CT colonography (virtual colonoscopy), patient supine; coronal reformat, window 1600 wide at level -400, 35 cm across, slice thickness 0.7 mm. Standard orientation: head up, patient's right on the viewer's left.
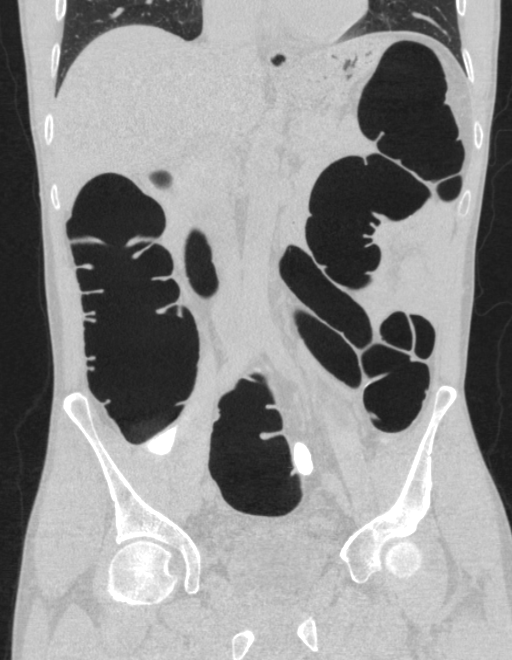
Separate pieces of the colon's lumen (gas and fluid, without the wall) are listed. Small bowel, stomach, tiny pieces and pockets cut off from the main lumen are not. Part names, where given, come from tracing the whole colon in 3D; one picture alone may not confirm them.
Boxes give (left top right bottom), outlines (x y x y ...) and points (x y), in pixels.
Colon lumen: 8 pieces.
Stretch from the right colic (hepatic) flexure to the cecum-ascending junction, on the patient's right, at outline (108 173 131 181 160 207 162 231 138 233 123 246 147 243 130 255 133 260 154 245 166 250 170 273 150 280 172 280 178 294 154 311 163 315 175 307 182 318 186 309 197 335 191 390 173 405 181 409 136 443 110 416 111 400 100 400 88 378 95 370 88 362 96 356 86 355 84 324 97 319 89 316 94 309 84 310 82 297 105 290 81 288 77 270 94 266 77 265 72 246 107 243 89 234 70 238 67 232 83 187): 6.8 cm wide, gas-filled, no fluid. Cecum near the ascending colon, on the patient's right, at (153 433 189 458): 1.5 cm wide, filled with fluid, contrast-tagged, about 1180 HU. Sigmoid colon near the rectum, near the midline, at (210 379 299 515): 4.8 cm wide, gas only. Sigmoid colon, on the patient's left, at (293 442 306 466): 0.8 cm wide, filled with fluid, tagged bright, near 1320 HU. Descending colon, on the patient's left, at outline (372 154 379 154 409 173 429 193 419 207 403 218 370 212 378 224 369 221 373 231 361 237 370 239 364 248 378 248 379 259 375 268 364 271 368 279 363 285 350 287 331 278 326 264 316 260 308 244 306 227 313 215 310 200 317 180 330 165 343 158 358 157 365 166): 4.3 cm wide, gas-filled, no fluid. Descending colon running into the left colic (splenic) flexure, on the patient's left, at (358 41 463 179): 5.2 cm wide, gas only. Junction of the sigmoid and descending colon, on the patient's left, at (362 345 428 431): 3.4 cm wide, gas-filled, no fluid. Descending colon, on the patient's left, at (438 177 460 199): 1.3 cm wide, filled with gas.